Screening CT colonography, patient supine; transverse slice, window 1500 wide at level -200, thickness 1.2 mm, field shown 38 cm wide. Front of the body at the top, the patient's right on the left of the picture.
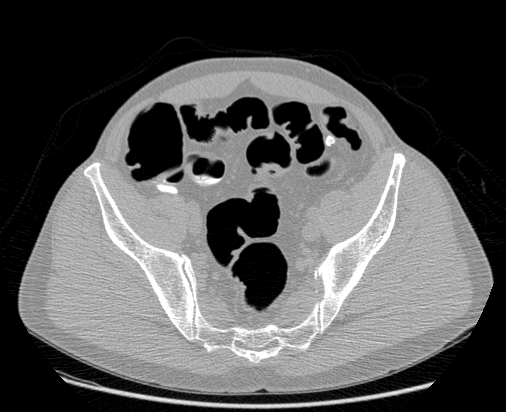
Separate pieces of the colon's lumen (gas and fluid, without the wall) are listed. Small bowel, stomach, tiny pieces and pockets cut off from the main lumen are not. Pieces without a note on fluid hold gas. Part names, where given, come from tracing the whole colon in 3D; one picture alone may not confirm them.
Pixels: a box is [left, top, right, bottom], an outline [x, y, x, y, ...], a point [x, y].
The slice lies about 9 cm below the top of the iliac crests. Colon lumen: 6 pieces.
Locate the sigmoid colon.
Sigmoid colon near the rectum, near the midline, outline [262, 188, 266, 189, 265, 193, 276, 198, 279, 213, 275, 231, 270, 235, 252, 237, 237, 225, 236, 233, 244, 241, 230, 251, 232, 256, 224, 265, 217, 260, 208, 243, 207, 215, 215, 206, 230, 199, 243, 199, 250, 203, 257, 192, 254, 191], 2.6 cm wide; near the midline, [247, 132, 289, 166], 1.8 cm wide; on the patient's left, outline [336, 107, 342, 108, 345, 113, 345, 116, 340, 118, 338, 122, 344, 125, 347, 129, 356, 132, 360, 140, 358, 148, 352, 148, 351, 143, 344, 136, 335, 135, 327, 127, 330, 116, 324, 110, 326, 108], 1.0 cm wide.
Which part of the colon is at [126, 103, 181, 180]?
Cecum, 3.9 cm wide.
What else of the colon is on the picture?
Cecum, on the patient's right, [165, 172, 182, 192], 0.6 cm wide, about 45% fluid, tagged bright, near 920 HU, up to 9 mm deep, fluid at [165, 181, 173, 192].
Rectum near the sigmoid colon, near the midline, [232, 243, 286, 309], 3.5 cm wide.